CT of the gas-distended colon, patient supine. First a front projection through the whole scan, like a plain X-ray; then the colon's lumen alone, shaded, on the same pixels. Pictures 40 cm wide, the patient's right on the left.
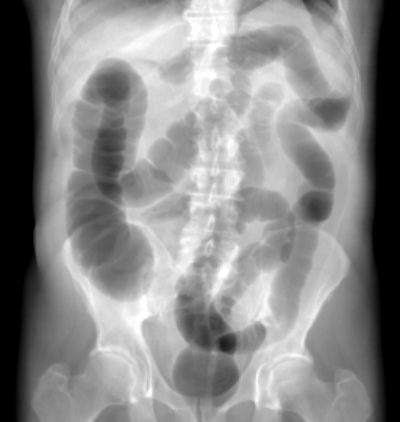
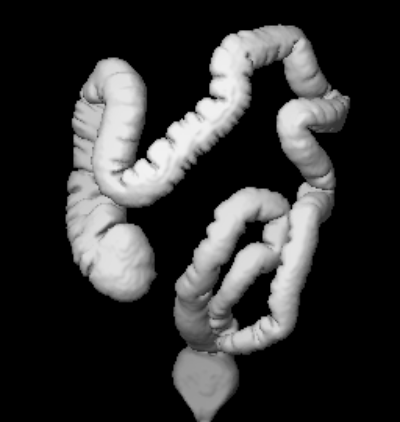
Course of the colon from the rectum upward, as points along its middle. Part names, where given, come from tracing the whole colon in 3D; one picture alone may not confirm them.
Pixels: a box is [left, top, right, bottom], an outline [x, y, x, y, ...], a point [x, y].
Rectum: [208, 412] -> [201, 382] -> [203, 345] -> [203, 335].
Upper rectum or lowest sigmoid colon: [203, 335] -> [190, 326] -> [194, 298].
Sigmoid colon: [194, 298] -> [199, 278] -> [215, 250] -> [233, 215] -> [265, 205] -> [280, 234] -> [260, 257] -> [235, 286] -> [219, 310] -> [232, 335] -> [240, 344] -> [274, 331] -> [284, 300].
Sigmoid-descending junction: [284, 300] -> [296, 263] -> [303, 225] -> [308, 210].
Descending colon: [308, 210] -> [317, 206] -> [322, 177] -> [307, 155] -> [291, 124] -> [319, 114] -> [338, 114] -> [314, 95] -> [308, 68].
Left colic (splenic) flexure: [308, 68] -> [285, 41] -> [257, 51].
Transverse colon: [257, 51] -> [229, 59] -> [235, 97] -> [209, 127] -> [179, 154] -> [154, 183] -> [120, 189] -> [112, 154] -> [125, 118] -> [127, 97].
Right colic (hepatic) flexure: [127, 97] -> [106, 86] -> [103, 106].
Ascending colon: [103, 106] -> [100, 143] -> [97, 182] -> [91, 207].
Upper cecum or lowest ascending colon: [91, 207] -> [96, 239].
Cecum: [96, 239] -> [113, 266].
Length along the centre, lowest rectum to cecum: 178 cm. It holds 1,920 mL of gas and under 10 mL of fluid. Widest in the cecum, 5.0 cm. Above the top of the iliac crests, the splenic flexure rises 17 cm and the hepatic flexure 13 cm.